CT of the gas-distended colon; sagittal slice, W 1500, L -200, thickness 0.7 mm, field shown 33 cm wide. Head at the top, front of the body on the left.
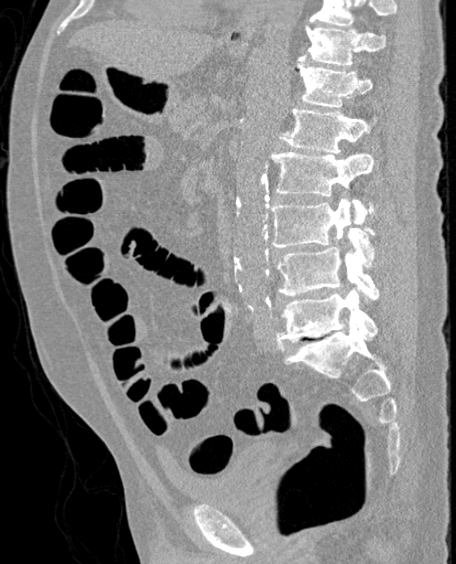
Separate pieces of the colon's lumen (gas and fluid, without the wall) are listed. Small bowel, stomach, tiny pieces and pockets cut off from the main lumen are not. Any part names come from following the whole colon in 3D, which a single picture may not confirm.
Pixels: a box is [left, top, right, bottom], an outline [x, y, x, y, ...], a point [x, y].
The fluid lies against the back wall of the bowel, so the patient is supine.
The plane lies 1 cm left of the midline. The open lumen of the colon shows in 6 places.
1. Transverse colon: [51, 95, 101, 137]; 3.0 cm wide; no fluid.
2. Transverse colon: [60, 70, 95, 92]; 1.4 cm wide; filled with gas.
3. Sigmoid colon: [190, 436, 231, 472]; 2.2 cm wide; gas only.
4. Sigmoid colon: [234, 409, 259, 434]; 1.4 cm wide; no fluid.
5. Sigmoid colon: [258, 384, 288, 432]; 1.5 cm wide; no fluid.
6. Rectum near the sigmoid colon: outline [328, 405, 344, 409, 360, 425, 363, 438, 368, 439, 362, 450, 368, 451, 373, 460, 372, 487, 364, 492, 360, 508, 350, 516, 282, 533, 278, 491, 283, 477, 312, 449, 333, 446, 332, 435, 320, 424, 322, 409]; 5.2 cm wide; 5% of it is fluid, not tagged, about 60 HU, up to 7 mm deep, fluid at [364, 450, 373, 491].